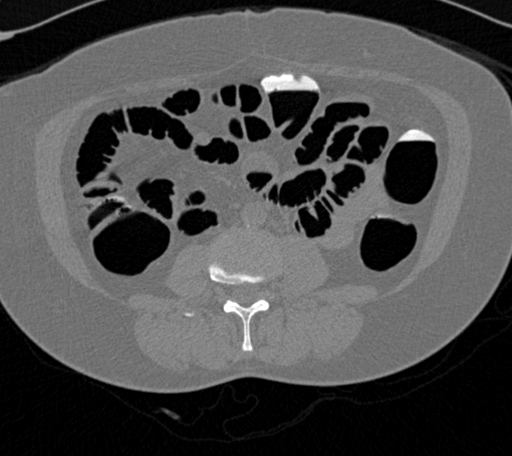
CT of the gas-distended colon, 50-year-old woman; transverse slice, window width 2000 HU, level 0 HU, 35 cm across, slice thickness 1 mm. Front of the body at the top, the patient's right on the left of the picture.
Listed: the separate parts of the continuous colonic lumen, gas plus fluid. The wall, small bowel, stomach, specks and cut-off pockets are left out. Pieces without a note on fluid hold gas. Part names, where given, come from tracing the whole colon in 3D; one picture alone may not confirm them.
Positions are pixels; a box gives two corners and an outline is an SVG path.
Patient prone (face down): fluid settles along the front wall.
The slice lies about 5 cm above the top of the iliac crests. 5 separate pieces of colon lumen.
1. Ascending colon, on the patient's right: x1=89 y1=202 x2=121 y2=228; 0.7 cm wide.
2. Ascending colon near the hepatic flexure, on the patient's right: x1=94 y1=213 x2=169 y2=274; 3.7 cm wide.
3. Transverse colon, on the patient's left: x1=268 y1=76 x2=317 y2=138; 2.7 cm wide; 30% of it is fluid, tagged (790 HU), up to 12 mm deep, fluid at x1=268 y1=76 x2=317 y2=93.
4. Descending colon, on the patient's left: x1=361 y1=219 x2=415 y2=270; 3.1 cm wide.
5. Transverse colon, on the patient's left: x1=384 y1=129 x2=436 y2=203; 3.4 cm wide; about 10% fluid, tagged bright, near 850 HU, up to 10 mm deep, fluid at x1=399 y1=129 x2=433 y2=142.